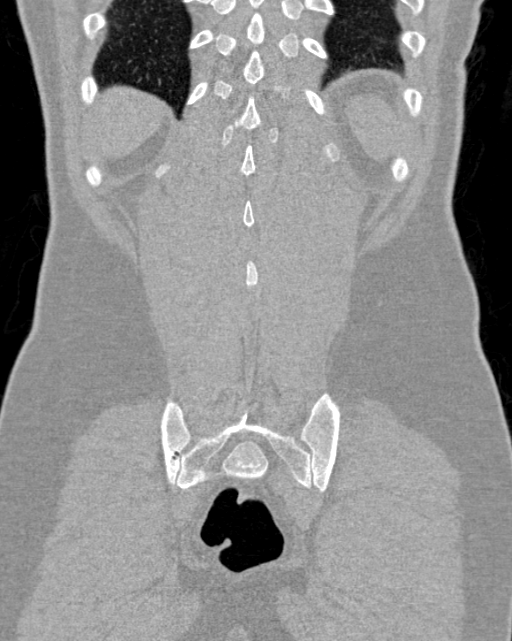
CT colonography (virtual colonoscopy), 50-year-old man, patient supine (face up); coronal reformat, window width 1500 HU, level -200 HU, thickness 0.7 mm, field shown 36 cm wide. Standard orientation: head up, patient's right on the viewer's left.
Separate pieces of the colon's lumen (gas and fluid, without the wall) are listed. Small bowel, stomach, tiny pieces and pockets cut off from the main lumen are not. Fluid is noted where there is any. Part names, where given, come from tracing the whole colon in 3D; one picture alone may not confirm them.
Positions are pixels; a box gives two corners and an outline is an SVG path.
Colon lumen: one piece.
1. Rectum, near the midline: outline M227 489L236 491L238 505L257 501L265 506L282 536L278 556L234 571L220 559L221 552L232 544L229 537L212 546L202 539V528L215 499Z; 3.3 cm wide.